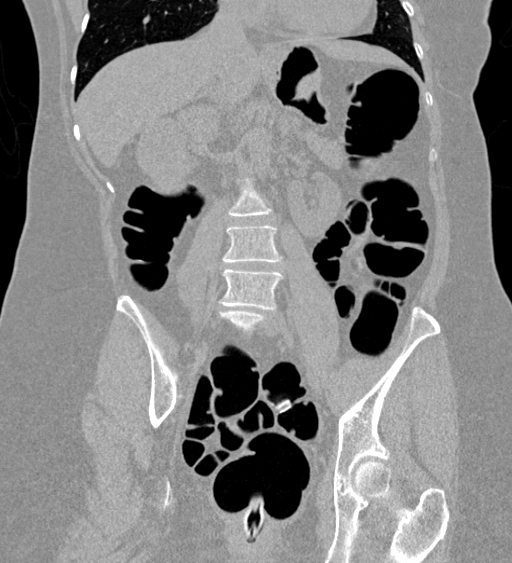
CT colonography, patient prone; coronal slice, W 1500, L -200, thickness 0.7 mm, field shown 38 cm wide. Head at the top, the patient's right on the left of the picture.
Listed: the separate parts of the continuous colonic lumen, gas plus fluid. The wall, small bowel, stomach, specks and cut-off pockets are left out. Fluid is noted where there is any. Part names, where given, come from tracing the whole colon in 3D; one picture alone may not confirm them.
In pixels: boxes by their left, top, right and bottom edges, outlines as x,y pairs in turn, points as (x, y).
The open lumen of the colon shows in 10 places.
1. Ascending colon near the cecum, on the patient's right: outline (140,187,164,197,188,194,192,188,202,201,197,214,193,217,187,214,179,232,171,238,163,284,150,290,135,278,131,266,151,262,129,257,126,251,129,243,122,233,123,228,139,233,145,231,124,220,126,211,144,213,128,204); 3.0 cm wide.
2. Sigmoid colon, near the midline: (l=211, t=347, r=258, b=416); 2.7 cm wide.
3. Rectum, near the midline: (l=214, t=434, r=308, b=518); 4.3 cm wide; gas-filled; some tagged residue lies along the wall.
4. Loop of colon, near the midline: (l=248, t=511, r=259, b=526); 0.6 cm wide; gas, with bright residue at its wall.
5. Sigmoid colon, near the midline: (l=262, t=362, r=304, b=401); 2.3 cm wide.
6. Sigmoid colon, on the patient's left: (l=278, t=402, r=317, b=439); 2.0 cm wide; gas-filled; some tagged residue lies along the wall.
7. Descending colon running into the splenic flexure, on the patient's left: (l=345, t=70, r=418, b=155); 4.2 cm wide.
8. Junction of the sigmoid and descending colon, on the patient's left: (l=350, t=292, r=397, b=354); 2.9 cm wide.
9. Descending colon, on the patient's left: (l=363, t=179, r=427, b=243); 2.6 cm wide.
10. Descending colon, on the patient's left: (l=364, t=244, r=423, b=276); 2.2 cm wide.